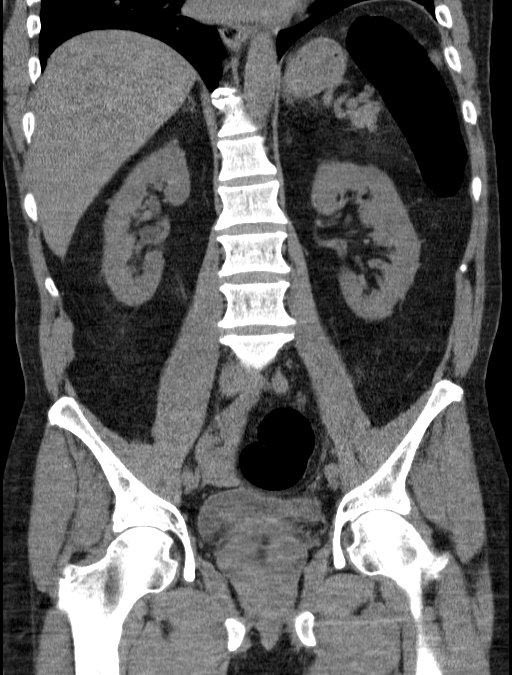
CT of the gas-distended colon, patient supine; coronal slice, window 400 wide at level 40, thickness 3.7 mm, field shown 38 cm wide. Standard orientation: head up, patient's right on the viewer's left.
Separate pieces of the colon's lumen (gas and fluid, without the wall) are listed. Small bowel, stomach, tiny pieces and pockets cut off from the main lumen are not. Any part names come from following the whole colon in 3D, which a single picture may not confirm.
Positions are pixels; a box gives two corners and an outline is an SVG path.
2 separate pieces of colon lumen.
1. Sigmoid colon near the rectum, near the midline: x1=242 y1=411 x2=312 y2=487; 3.4 cm wide; filled with gas.
2. Descending colon running into the splenic flexure, on the patient's left: outline M374 18L384 19L405 33L448 96L463 152L460 176L451 192H442L427 181L381 88L349 49L348 37L354 26Z; 4.2 cm wide; no fluid.